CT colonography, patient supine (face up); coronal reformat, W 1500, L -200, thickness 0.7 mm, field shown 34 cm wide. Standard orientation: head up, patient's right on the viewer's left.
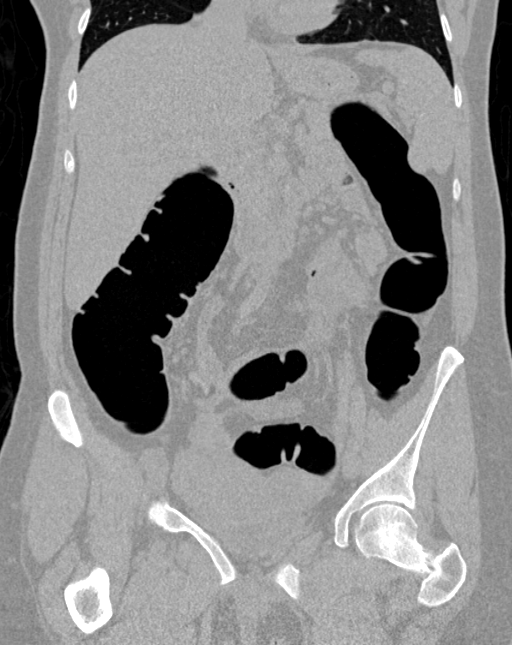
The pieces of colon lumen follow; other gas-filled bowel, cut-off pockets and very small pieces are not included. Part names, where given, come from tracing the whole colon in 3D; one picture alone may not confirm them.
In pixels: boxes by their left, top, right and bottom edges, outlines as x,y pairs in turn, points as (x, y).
Colon lumen: 5 pieces.
1. Ascending colon near the cecum, on the patient's right: outline (192,173,205,174,227,193,231,224,206,278,190,296,178,293,186,301,184,310,178,316,165,313,168,332,150,335,161,353,158,373,167,404,160,423,139,433,110,415,89,385,74,349,73,322,85,314,82,306,91,297,99,297,96,291,111,270,132,274,119,263,121,256,137,235,148,242,144,222,151,210,163,212,155,203,175,180); 5.1 cm wide; gas only.
2. Sigmoid colon, near the midline: outline (290,351,303,354,305,369,295,380,286,381,282,389,266,397,253,399,238,397,232,391,231,383,234,376,252,360,274,353,283,364); 2.5 cm wide; no fluid.
3. Sigmoid colon, near the midline: (l=234, t=424, r=334, b=473); 2.3 cm wide; no fluid.
4. Descending colon near the left colic (splenic) flexure, on the patient's left: outline (349,103,367,107,398,133,407,145,408,166,422,175,435,192,447,273,442,292,424,310,394,308,381,298,382,281,392,264,405,258,417,265,423,262,416,257,436,256,428,251,409,251,396,242,381,203,335,137,332,114); 3.7 cm wide; filled with gas.
5. Sigmoid-descending junction, on the patient's left: (l=366, t=312, r=418, b=399); 3.2 cm wide; no fluid.